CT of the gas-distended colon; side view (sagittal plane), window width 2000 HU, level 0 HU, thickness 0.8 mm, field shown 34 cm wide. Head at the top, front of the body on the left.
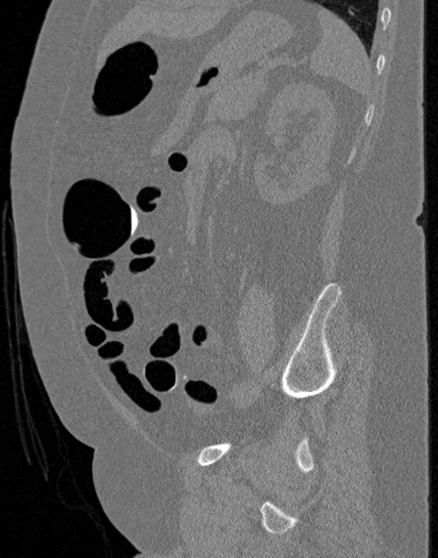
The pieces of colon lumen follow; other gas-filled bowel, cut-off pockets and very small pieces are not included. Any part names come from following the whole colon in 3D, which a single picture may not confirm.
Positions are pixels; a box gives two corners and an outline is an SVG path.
Position: supine (face up), as the fluid layers on the posterior side.
The plane lies 7 cm left of the midline. The open lumen of the colon shows in 4 places.
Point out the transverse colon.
x1=63 y1=179 x2=137 y2=257, 4.9 cm wide, a little fluid, contrast-tagged, about 1100 HU, up to 6 mm deep, fluid at x1=130 y1=209 x2=137 y2=230; x1=93 y1=42 x2=157 y2=115, 3.9 cm wide, no fluid.
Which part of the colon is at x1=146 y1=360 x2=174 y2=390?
Sigmoid colon, 2.1 cm wide, gas, with bright residue at its wall.
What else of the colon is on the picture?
Sigmoid colon, x1=186 y1=381 x2=216 y2=402, 1.4 cm wide, gas only.